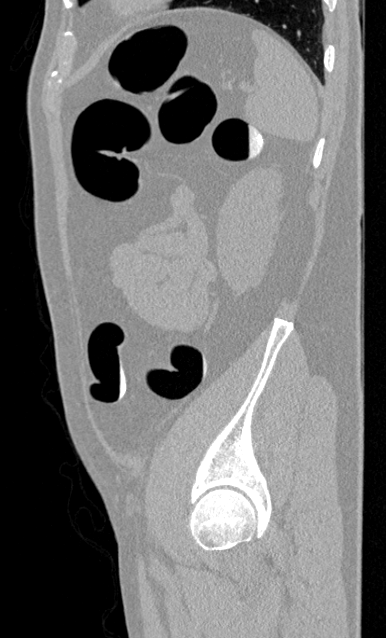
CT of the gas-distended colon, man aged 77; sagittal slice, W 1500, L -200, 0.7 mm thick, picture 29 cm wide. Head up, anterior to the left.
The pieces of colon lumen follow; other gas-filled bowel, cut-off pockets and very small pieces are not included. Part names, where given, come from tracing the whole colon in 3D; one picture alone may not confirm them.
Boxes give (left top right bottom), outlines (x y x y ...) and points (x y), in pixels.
Position: supine (face up), as the fluid layers on the posterior side.
The plane lies 9 cm left of the midline. 6 separate pieces of colon lumen.
1. Colonic loop: (72 99 149 201); 3.7 cm wide; filled with gas.
2. Colonic loop: (88 323 123 401); 2.1 cm wide; gas, with bright residue at its wall.
3. Colonic loop: (109 26 186 93); 4.1 cm wide; filled with gas.
4. Colonic loop: outline (178 346 191 347 200 353 201 376 199 383 186 395 180 398 168 398 159 395 150 387 147 376 155 370 178 372 179 370 171 362 172 352); 2.0 cm wide; gas-filled; some tagged residue lies along the wall.
5. Colonic loop: (159 77 216 142); 3.3 cm wide; gas only.
6. Colonic loop: (212 119 263 160); 3.0 cm wide; about 25% fluid, tagged bright, near 420 HU, up to 13 mm deep, fluid at (247 125 263 157).